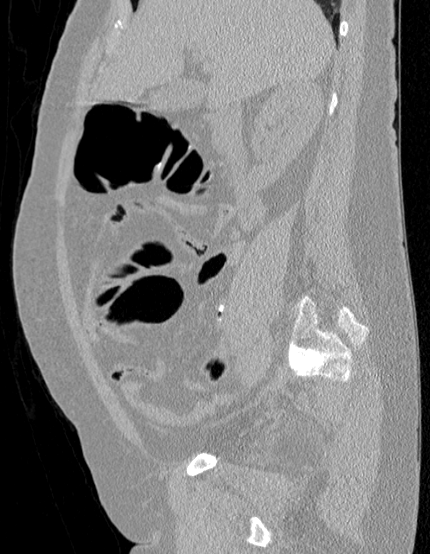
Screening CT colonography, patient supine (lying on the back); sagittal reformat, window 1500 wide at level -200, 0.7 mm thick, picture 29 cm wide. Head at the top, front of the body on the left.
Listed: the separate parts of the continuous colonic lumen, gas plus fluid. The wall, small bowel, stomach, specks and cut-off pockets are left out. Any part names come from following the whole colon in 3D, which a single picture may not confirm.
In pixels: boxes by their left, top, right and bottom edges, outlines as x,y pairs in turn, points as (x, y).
The plane lies 5 cm right of the midline. 6 separate pieces of colon lumen.
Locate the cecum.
(l=98, t=287, r=118, b=304), 0.5 cm wide, gas-filled, no fluid; (l=108, t=276, r=182, b=322), 3.0 cm wide, filled with gas.
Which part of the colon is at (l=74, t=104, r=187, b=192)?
Transverse colon running into the right colic (hepatic) flexure, 4.4 cm wide, no fluid.
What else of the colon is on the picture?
Cecum-ascending junction, outline (151,243,155,244,156,246,161,246,168,251,170,254,169,261,157,265,150,264,147,267,132,259,134,254,144,249,145,244), 1.3 cm wide, gas-filled, no fluid.
Right colic (hepatic) flexure, outline (192,151,195,151,202,164,197,178,190,185,190,189,186,192,171,190,167,186,167,180,173,175), 1.5 cm wide, no fluid.
Sigmoid colon, (l=211, t=362, r=223, b=377), 0.8 cm wide, gas-filled, no fluid.